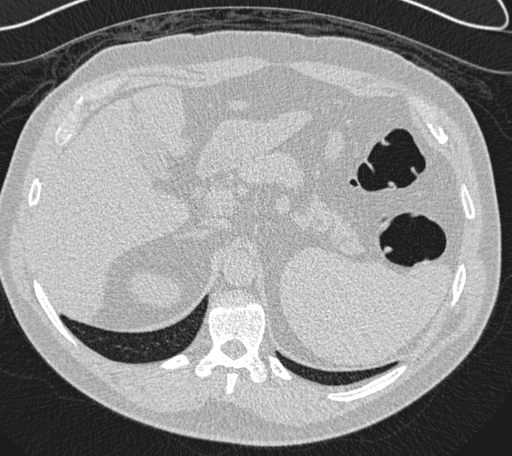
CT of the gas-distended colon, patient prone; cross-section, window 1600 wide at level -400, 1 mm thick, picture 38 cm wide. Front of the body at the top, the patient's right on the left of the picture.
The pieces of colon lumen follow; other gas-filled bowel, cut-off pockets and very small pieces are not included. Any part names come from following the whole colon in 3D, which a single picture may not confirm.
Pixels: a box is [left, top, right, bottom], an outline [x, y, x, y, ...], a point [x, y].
The slice lies about 16 cm above the top of the iliac crests. 2 separate pieces of colon lumen.
Transverse colon near the splenic flexure, on the patient's left, at outline [397, 129, 404, 130, 411, 136, 423, 157, 423, 169, 418, 172, 411, 165, 409, 170, 415, 178, 405, 186, 398, 187, 395, 182, 388, 180, 387, 186, 375, 190, 364, 188, 358, 179, 359, 167, 364, 163, 374, 173, 374, 167, 368, 160, 370, 153, 377, 143, 383, 146, 390, 145, 385, 138]: 2.7 cm wide, filled with gas. Descending colon running into the splenic flexure, on the patient's left, at [380, 214, 445, 265]: 3.3 cm wide, gas-filled, no fluid.